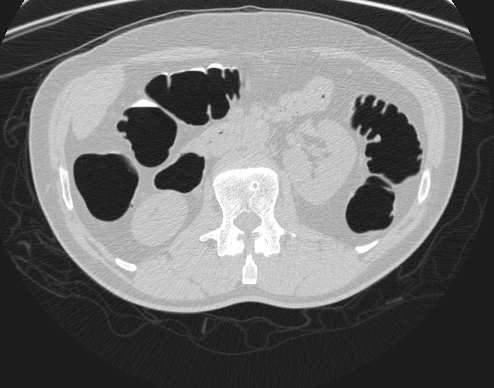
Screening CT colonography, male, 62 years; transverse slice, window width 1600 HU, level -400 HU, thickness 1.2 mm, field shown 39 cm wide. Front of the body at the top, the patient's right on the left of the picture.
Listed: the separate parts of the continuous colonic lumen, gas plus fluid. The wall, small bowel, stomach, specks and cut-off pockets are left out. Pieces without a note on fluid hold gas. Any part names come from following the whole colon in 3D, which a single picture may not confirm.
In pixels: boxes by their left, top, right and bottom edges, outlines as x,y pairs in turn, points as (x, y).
Position: prone (face down), as the fluid layers on the front side.
Height: about 8 cm above the iliac crests. 5 separate pieces of colon lumen.
Loop of colon, on the patient's right, at (l=74, t=154, r=137, b=220): 4.2 cm wide. Loop of colon, on the patient's right, at outline (140,100,153,103,154,107,168,116,176,126,174,139,167,149,167,156,153,166,144,165,137,159,132,143,126,137,127,133,117,127,119,122,128,121,129,117,125,112): 3.5 cm wide, fluid fills about 5%, tagged (980 HU), up to 6 mm deep, fluid at (l=132, t=100, r=154, b=107). Loop of colon, on the patient's right, at outline (214,63,233,67,229,71,232,73,235,70,238,76,238,96,235,92,231,98,227,92,224,95,228,108,221,117,212,116,211,104,208,103,206,122,187,123,146,92,147,85,160,75,165,76,168,89,172,75): 3.3 cm wide, fluid fills about 5%, tagged bright, near 510 HU, fluid at (l=190, t=63, r=229, b=74). Loop of colon, on the patient's left, at (l=346, t=177, r=393, b=232): 3.1 cm wide. Loop of colon, on the patient's left, at outline (369,96,374,98,371,103,373,108,379,101,383,102,379,112,382,115,389,105,393,105,398,114,404,115,419,143,421,152,416,156,416,160,420,160,418,170,399,182,394,182,383,172,369,169,368,162,372,157,366,155,366,148,370,143,380,142,380,134,368,138,371,127,363,134,360,123,353,126,357,99,361,106): 3.2 cm wide.